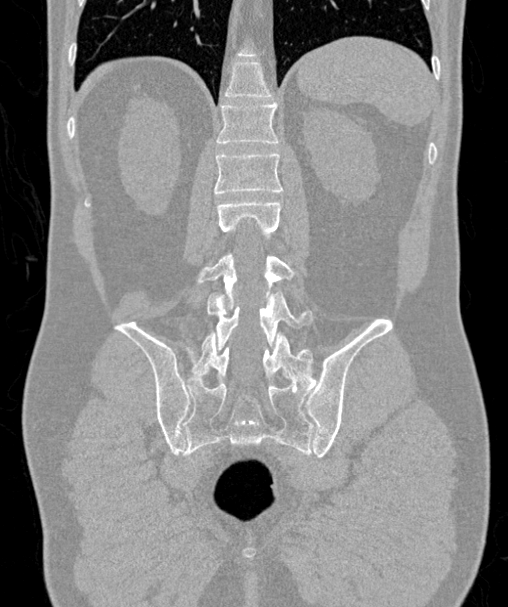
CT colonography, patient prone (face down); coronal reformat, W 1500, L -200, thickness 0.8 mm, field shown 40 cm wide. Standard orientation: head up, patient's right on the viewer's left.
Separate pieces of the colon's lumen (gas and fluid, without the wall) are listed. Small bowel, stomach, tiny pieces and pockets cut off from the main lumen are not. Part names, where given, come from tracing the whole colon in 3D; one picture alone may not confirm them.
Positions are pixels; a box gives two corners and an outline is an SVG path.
Colon lumen: one piece.
1. Rectum, near the midline: x1=214 y1=461 x2=273 y2=520; 4.1 cm wide; gas only.